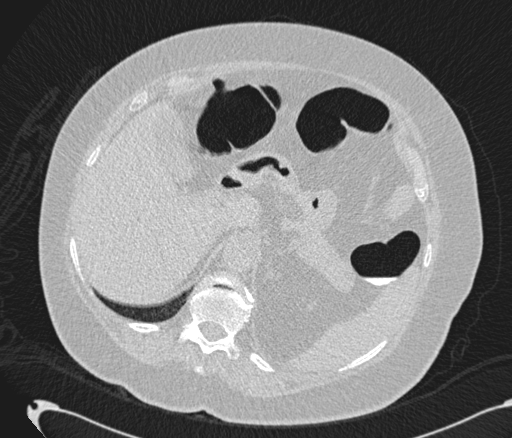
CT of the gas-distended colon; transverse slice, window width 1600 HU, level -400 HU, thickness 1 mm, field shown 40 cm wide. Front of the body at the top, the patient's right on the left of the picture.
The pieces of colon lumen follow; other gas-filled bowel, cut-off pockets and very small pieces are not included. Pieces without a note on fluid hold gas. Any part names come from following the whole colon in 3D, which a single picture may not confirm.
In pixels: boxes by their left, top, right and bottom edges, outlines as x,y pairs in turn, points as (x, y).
Position: supine (lying on the back), as the fluid layers on the posterior side.
Level: about 15 cm above the top of the iliac crests. 4 separate pieces of colon lumen.
| Part | Side | Place | Width | Content |
| --- | --- | --- | --- | --- |
| transverse colon running into the right colic (hepatic) flexure | near the midline | (l=197, t=80, r=274, b=152) | 4.2 cm | gas |
| transverse colon | on the patient's left | (l=261, t=86, r=279, b=107) | 0.7 cm | gas |
| transverse colon | on the patient's left | outline (337,88,352,89,378,100,387,108,388,116,377,131,360,129,340,117,339,123,345,129,343,138,333,146,313,151,303,142,297,129,299,115,310,99) | 3.3 cm | gas |
| descending colon near the splenic flexure | on the patient's left | outline (405,231,417,236,419,246,412,261,395,276,394,280,375,284,359,274,351,262,354,250,373,243,386,245) | 3.1 cm | 10% of it is fluid, contrast-tagged, about 800 HU, up to 7 mm deep, fluid at (l=365, t=276, r=395, b=284) |